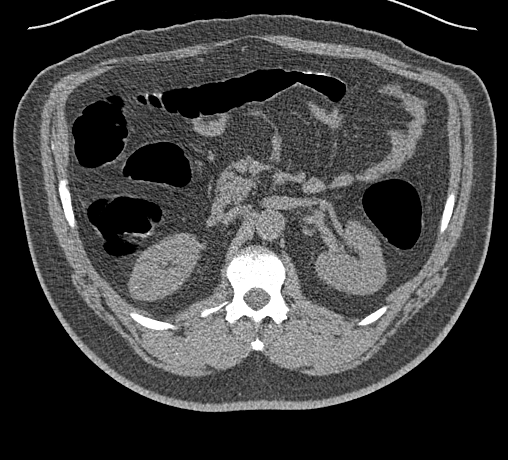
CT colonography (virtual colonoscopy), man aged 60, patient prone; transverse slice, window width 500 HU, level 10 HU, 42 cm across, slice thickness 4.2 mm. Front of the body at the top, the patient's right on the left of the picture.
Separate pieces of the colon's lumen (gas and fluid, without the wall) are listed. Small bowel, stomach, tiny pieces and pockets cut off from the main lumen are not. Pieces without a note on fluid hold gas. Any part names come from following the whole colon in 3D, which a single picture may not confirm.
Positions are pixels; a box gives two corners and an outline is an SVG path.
Level: about 11 cm above the top of the iliac crests. The open lumen of the colon shows in 7 places.
Transverse colon, on the patient's right, at x1=74 y1=102 x2=126 y2=165: 3.5 cm wide. Ascending colon near the right colic (hepatic) flexure, on the patient's right, at x1=89 y1=204 x2=95 y2=221: 0.6 cm wide. Ascending colon near the right colic (hepatic) flexure, on the patient's right, at outline M120 198L130 199L145 205L148 204L146 202L153 204L157 207L160 213L159 216L156 217L151 211L139 206V211L147 221L149 228L117 231L108 236L100 229L99 222L105 210Z: 2.6 cm wide. Ascending colon near the right colic (hepatic) flexure, on the patient's right, at x1=107 y1=245 x2=128 y2=253: 0.7 cm wide. Transverse colon, on the patient's right, at x1=125 y1=143 x2=189 y2=185: 3.0 cm wide. Transverse colon, across the midline, at outline M276 70L334 79L343 84L344 90L338 99L333 100L313 86L295 80L261 100H243L222 111L204 113L198 106L197 115L191 117L183 115L175 104L173 110L167 108L163 100L165 95L173 92L223 84L258 71Z: 2.3 cm wide, gas, with bright residue at its wall. Descending colon, on the patient's left, at x1=363 y1=181 x2=420 y2=247: 4.2 cm wide.
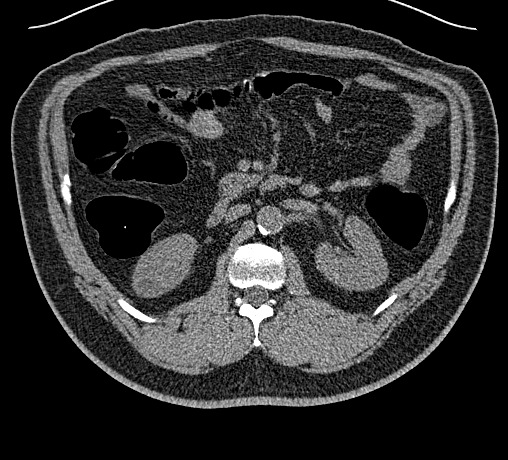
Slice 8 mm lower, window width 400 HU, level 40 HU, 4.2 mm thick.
Colon lumen: 6 pieces.
Transverse colon, on the patient's right, at x1=73 y1=111 x2=126 y2=157: 3.2 cm wide. Ascending colon near the right colic (hepatic) flexure, on the patient's right, at x1=87 y1=197 x2=162 y2=256: 4.2 cm wide. Transverse colon, on the patient's right, at x1=91 y1=154 x2=120 y2=170: 0.8 cm wide. Transverse colon, on the patient's right, at x1=114 y1=142 x2=185 y2=182: 3.3 cm wide. Transverse colon, on the patient's left, at outline M276 73H283L285 75L303 74L308 76H318L326 79H332L337 83L330 89H326L311 85L307 81L303 80L293 81L277 94L275 88L272 87L270 95L267 96L264 94V91L262 90L263 88L257 84V80L265 79Z: 1.4 cm wide. Descending colon, on the patient's left, at x1=367 y1=188 x2=425 y2=247: 3.5 cm wide.
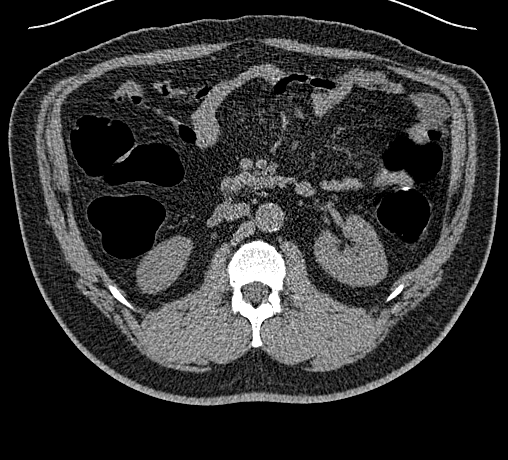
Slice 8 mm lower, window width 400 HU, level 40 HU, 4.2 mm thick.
The open lumen of the colon shows in 6 places.
Transverse colon, on the patient's right, at x1=71 y1=118 x2=131 y2=174: 3.6 cm wide. Ascending colon, on the patient's right, at x1=89 y1=196 x2=164 y2=257: 4.3 cm wide. Transverse colon, on the patient's right, at x1=107 y1=145 x2=182 y2=185: 2.8 cm wide. Transverse colon, on the patient's left, at x1=312 y1=80 x2=330 y2=86: 0.5 cm wide. Descending colon, on the patient's left, at x1=378 y1=191 x2=428 y2=231: 3.1 cm wide. Sigmoid colon, on the patient's left, at outline M406 143L410 148L408 150L409 157L413 155L415 150L422 151L427 147H437L440 153V162L438 168L430 176L422 177L414 174L410 168L412 166L407 161L394 166L392 163L390 165L387 164L389 155L396 152L400 147L398 146L399 145Z: 2.2 cm wide.